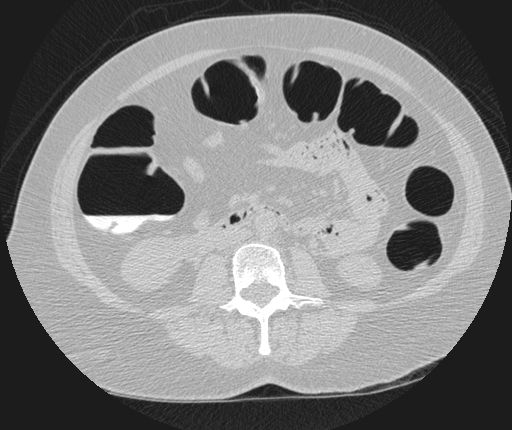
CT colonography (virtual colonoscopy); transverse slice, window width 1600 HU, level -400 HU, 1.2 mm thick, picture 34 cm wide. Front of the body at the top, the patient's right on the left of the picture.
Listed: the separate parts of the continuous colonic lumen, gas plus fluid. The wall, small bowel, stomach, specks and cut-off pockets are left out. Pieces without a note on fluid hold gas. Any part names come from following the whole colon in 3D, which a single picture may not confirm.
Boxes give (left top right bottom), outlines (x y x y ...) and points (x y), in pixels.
Patient supine (face up): fluid settles along the posterior wall.
Level: about 5 cm above the top of the iliac crests. The open lumen of the colon shows in 8 places.
1. Ascending colon near the hepatic flexure, on the patient's right: (78 155 183 233); 4.9 cm wide; 15% of it is fluid, tagged (420 HU), up to 14 mm deep, fluid at (85 213 174 233).
2. Cecum-ascending junction, on the patient's right: (91 106 154 146); 2.7 cm wide.
3. Transverse colon, near the midline: (192 61 256 123); 3.0 cm wide.
4. Transverse colon, near the midline: (246 56 264 74); 0.7 cm wide.
5. Transverse colon, on the patient's left: (283 61 340 121); 3.0 cm wide.
6. Transverse colon, on the patient's left: outline (353 79 356 80 353 88 367 81 380 94 398 103 399 110 385 138 388 139 395 132 405 116 413 120 417 128 416 136 410 143 404 146 390 146 384 142 374 145 361 143 354 138 356 130 353 126 346 131 341 129 338 118 344 91 346 84); 3.0 cm wide.
7. Descending colon, on the patient's left: (387 222 441 270); 2.4 cm wide.
8. Transverse colon, on the patient's left: (406 167 453 215); 3.0 cm wide.